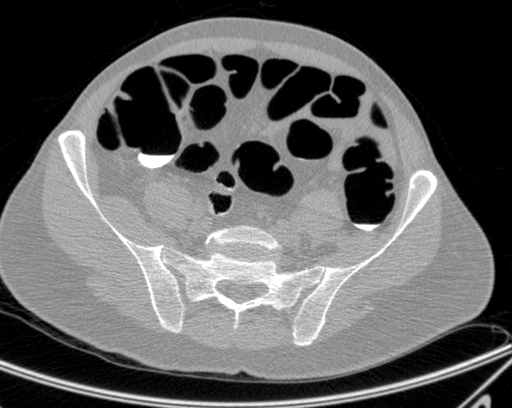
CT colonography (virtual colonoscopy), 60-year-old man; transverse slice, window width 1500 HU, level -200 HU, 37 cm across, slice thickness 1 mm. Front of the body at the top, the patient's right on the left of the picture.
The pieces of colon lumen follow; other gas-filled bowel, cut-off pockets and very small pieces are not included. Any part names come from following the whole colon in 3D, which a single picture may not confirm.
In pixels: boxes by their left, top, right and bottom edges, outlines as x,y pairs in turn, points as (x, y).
Position: supine (lying on the back), as the fluid layers on the back side.
Level: about 5 cm below the iliac crests. The open lumen of the colon shows in 6 places.
1. Colonic loop, on the patient's right: outline (106,111,113,124,116,133,116,138,118,141,117,146,112,149,104,146,99,141,97,132,99,121,101,117,106,113); 1.3 cm wide; filled with gas.
2. Colonic loop, on the patient's right: outline (145,67,152,68,156,75,180,136,173,156,156,167,140,162,140,146,127,144,115,102,116,98,133,99,122,90,122,85,131,74); 3.6 cm wide; about 10% fluid, contrast-tagged, about 1260 HU, up to 14 mm deep, fluid at (l=139, t=149, r=173, b=167).
3. Colonic loop, on the patient's right: outline (163,72,177,76,183,80,188,86,185,93,179,97,180,105,172,97,162,74); 1.2 cm wide; no fluid.
4. Colonic loop, near the midline: outline (247,142,260,142,275,151,278,159,273,163,271,170,275,172,280,167,284,167,292,179,291,185,285,192,276,194,255,190,241,178,240,160,238,157,233,159,233,156,241,145); 2.4 cm wide; filled with gas.
5. Colonic loop, on the patient's left: (l=287, t=120, r=331, b=158); 2.5 cm wide; gas only.
6. Colonic loop, on the patient's left: (l=343, t=138, r=393, b=222); 2.7 cm wide; gas, with bright residue at its wall.